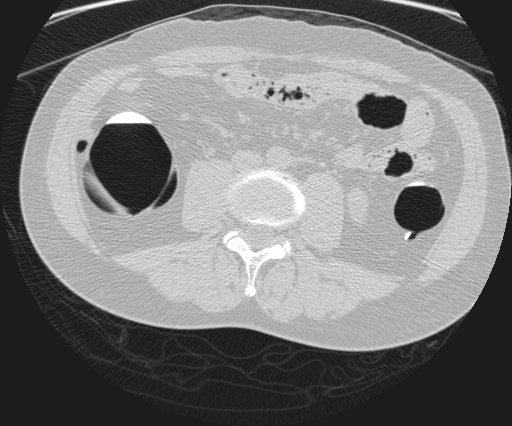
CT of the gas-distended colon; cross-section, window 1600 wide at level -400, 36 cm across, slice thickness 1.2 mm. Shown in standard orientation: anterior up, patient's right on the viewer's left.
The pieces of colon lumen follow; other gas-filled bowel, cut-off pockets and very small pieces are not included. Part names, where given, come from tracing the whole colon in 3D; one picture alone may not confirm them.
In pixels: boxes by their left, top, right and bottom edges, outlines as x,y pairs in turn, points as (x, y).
The fluid lies against the front wall of the bowel, so the patient is prone (face down).
The slice lies about 3 cm above the iliac crests. 3 separate pieces of colon lumen.
1. Loop of colon, on the patient's right: (l=90, t=112, r=170, b=213); 5.2 cm wide; fluid fills about 5%, tagged (1660 HU), up to 9 mm deep, fluid at (l=107, t=112, r=149, b=124).
2. Loop of colon, on the patient's right: (l=156, t=174, r=175, b=205); 0.6 cm wide; no fluid.
3. Loop of colon, on the patient's left: (l=395, t=181, r=443, b=232); 3.1 cm wide; fluid fills about 5%, tagged (280 HU), up to 6 mm deep, fluid at (l=407, t=181, r=432, b=188).